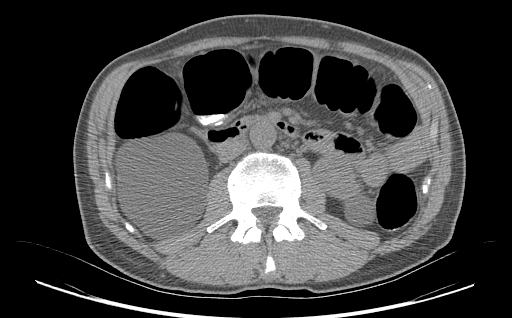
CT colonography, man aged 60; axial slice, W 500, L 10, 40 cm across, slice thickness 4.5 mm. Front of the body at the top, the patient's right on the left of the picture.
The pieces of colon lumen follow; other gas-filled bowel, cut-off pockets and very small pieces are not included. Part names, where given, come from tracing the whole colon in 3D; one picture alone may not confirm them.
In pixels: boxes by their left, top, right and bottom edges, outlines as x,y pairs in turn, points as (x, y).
Patient supine: fluid settles along the back wall.
Height: about 6 cm above the iliac crests. Colon lumen: 6 pieces.
| Part | Side | Place | Width | Content |
| --- | --- | --- | --- | --- |
| ascending colon | on the patient's right | (l=115, t=68, r=176, b=142) | 3.9 cm | a trace of fluid |
| transverse colon | on the patient's right | (l=184, t=51, r=250, b=124) | 4.5 cm | about 10% fluid, tagged bright, near 400 HU, up to 12 mm deep, fluid at (l=197, t=110, r=227, b=124) |
| transverse colon | near the midline | (l=260, t=48, r=311, b=98) | 3.4 cm | no fluid |
| transverse colon | on the patient's left | (l=316, t=58, r=373, b=111) | 3.4 cm | gas only |
| transverse colon | on the patient's left | (l=377, t=86, r=415, b=135) | 2.6 cm | filled with gas |
| descending colon | on the patient's left | (l=377, t=175, r=415, b=227) | 2.8 cm | no fluid |
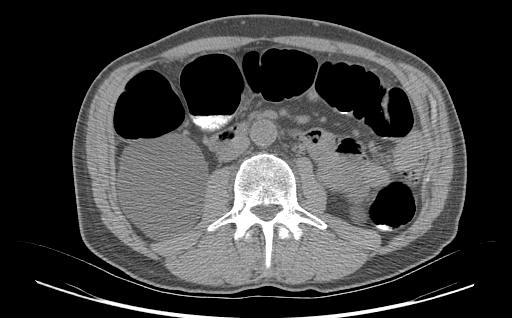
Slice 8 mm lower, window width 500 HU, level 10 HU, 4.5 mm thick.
Colon lumen: 5 pieces.
| Part | Side | Place | Width | Content |
| --- | --- | --- | --- | --- |
| ascending colon | on the patient's right | (l=114, t=72, r=183, b=145) | 4.2 cm | fluid fills about 5%, not tagged, about 10 HU, up to 9 mm deep, fluid at (l=120, t=135, r=144, b=145) |
| transverse colon | on the patient's right | (l=181, t=55, r=241, b=126) | 4.4 cm | about 10% fluid, tagged (360 HU), up to 11 mm deep, fluid at (l=193, t=113, r=233, b=126) |
| transverse colon | near the midline | (l=244, t=50, r=316, b=100) | 3.5 cm | gas-filled, no fluid |
| transverse colon | on the patient's left | outline (325,64,330,70,339,64,357,66,365,74,371,73,376,77,376,91,381,90,378,112,390,134,393,129,390,109,392,91,401,90,411,114,411,126,407,132,402,135,379,134,365,115,357,117,353,108,341,110,331,104,316,87,320,70) | 3.3 cm | no fluid |
| descending colon | on the patient's left | (l=375, t=188, r=414, b=228) | 2.5 cm | fluid fills about 5%, up to 5 mm deep, fluid at (l=382, t=223, r=395, b=228) |
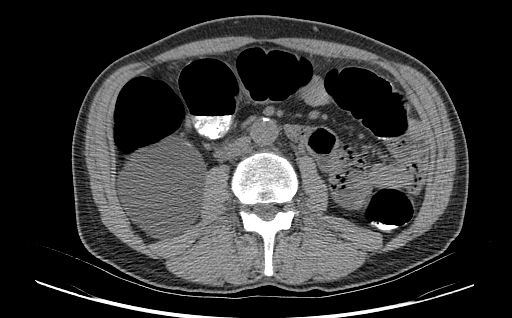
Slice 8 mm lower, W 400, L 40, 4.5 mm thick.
7 separate pieces of colon lumen.
| Part | Side | Place | Width | Content |
| --- | --- | --- | --- | --- |
| ascending colon | on the patient's right | (l=115, t=78, r=182, b=149) | 4.4 cm | filled with gas |
| transverse colon | on the patient's right | (l=180, t=60, r=235, b=138) | 3.8 cm | 25% of it is fluid, tagged bright, near 320 HU, up to 21 mm deep, fluid at (l=192, t=112, r=233, b=138) |
| transverse colon | near the midline | (l=238, t=49, r=298, b=99) | 3.3 cm | gas-filled, no fluid |
| transverse colon | on the patient's left | (l=301, t=61, r=310, b=81) | 0.7 cm | no fluid |
| transverse colon | on the patient's left | (l=325, t=72, r=335, b=90) | 0.6 cm | gas-filled, no fluid |
| transverse colon | on the patient's left | outline (346,69,367,71,389,85,389,97,394,96,397,99,396,105,402,108,404,127,401,131,394,135,376,134,363,122,362,116,356,117,349,108,339,104,335,92,341,74) | 3.3 cm | no fluid |
| descending colon | on the patient's left | (l=371, t=190, r=411, b=229) | 2.5 cm | fluid fills about 10%, tagged (600 HU), up to 9 mm deep, fluid at (l=376, t=219, r=398, b=229) |